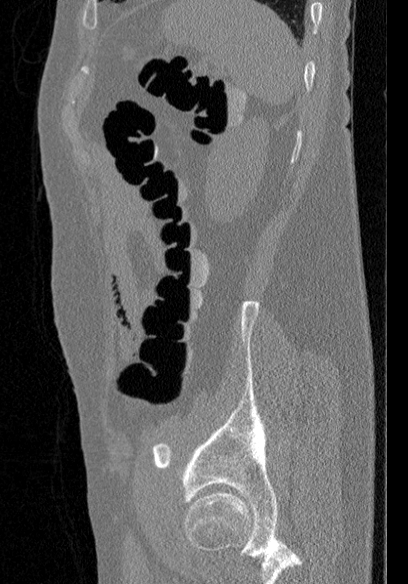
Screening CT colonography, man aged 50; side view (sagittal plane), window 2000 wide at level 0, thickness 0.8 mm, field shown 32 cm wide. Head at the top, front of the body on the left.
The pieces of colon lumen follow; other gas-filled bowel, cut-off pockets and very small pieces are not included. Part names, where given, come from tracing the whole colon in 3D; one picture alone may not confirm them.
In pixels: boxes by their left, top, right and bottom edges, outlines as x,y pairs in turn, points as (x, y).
Position: supine, as the fluid layers on the back side.
The plane lies 10 cm left of the midline. 3 separate pieces of colon lumen.
1. Colonic loop: outline (127,100,150,113,154,127,149,134,137,129,139,136,126,139,151,140,152,158,143,165,157,162,186,186,185,199,175,203,185,217,175,223,192,225,195,236,182,249,199,251,208,262,194,320,176,321,182,327,176,342,184,343,185,359,178,394,165,403,130,396,118,383,134,364,152,377,158,374,140,358,142,343,157,336,146,333,144,312,165,300,157,291,161,280,177,280,183,273,166,261,166,252,178,243,167,244,161,234,174,219,153,210,169,195,143,198,141,187,149,177,126,180,106,144,105,119); 2.8 cm wide; 10% of it is fluid, tagged bright, near 250 HU, up to 18 mm deep, fluid at (l=176, t=179, r=187, b=203), (l=180, t=208, r=185, b=219), (l=188, t=225, r=195, b=246) and (l=186, t=250, r=208, b=321).
2. Colonic loop: outline (177,56,186,60,187,64,180,71,184,75,190,71,187,81,191,86,198,82,198,77,206,76,210,88,220,80,228,83,233,91,241,91,243,93,234,94,246,96,243,120,233,123,229,131,214,133,209,131,210,128,198,127,195,123,195,118,208,116,206,107,196,112,200,105,198,100,189,110,182,110,170,104,165,91,161,95,148,91,157,76,155,71,143,86,140,83,139,75,148,62,161,59,169,64); 2.7 cm wide; about 15% fluid, contrast-tagged, about 210 HU, up to 19 mm deep, fluid at (l=223, t=82, r=246, b=131).
3. Colonic loop: (l=191, t=130, r=210, b=143); 0.8 cm wide; gas only.